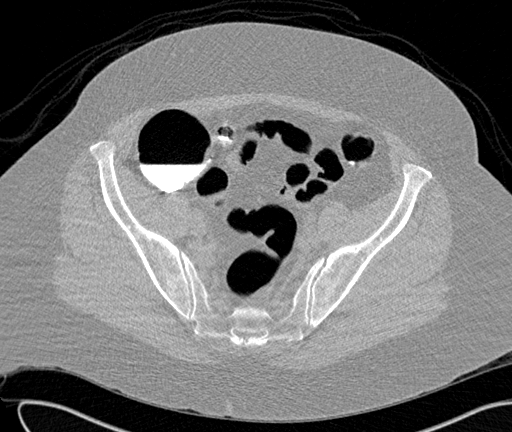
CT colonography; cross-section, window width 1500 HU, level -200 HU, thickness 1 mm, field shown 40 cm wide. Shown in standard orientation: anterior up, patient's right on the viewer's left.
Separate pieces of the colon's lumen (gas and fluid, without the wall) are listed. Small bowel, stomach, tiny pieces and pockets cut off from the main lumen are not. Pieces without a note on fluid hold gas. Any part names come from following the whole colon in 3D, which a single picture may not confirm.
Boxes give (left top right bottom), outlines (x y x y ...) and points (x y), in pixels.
The fluid lies against the back wall of the bowel, so the patient is supine (lying on the back).
Height: about 7 cm below the iliac crests. 5 separate pieces of colon lumen.
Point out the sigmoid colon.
On the patient's right, (197 168 227 194), 1.7 cm wide; sigmoid colon near the rectum, near the midline, outline (271 205 289 212 295 222 291 247 281 259 278 253 266 243 275 232 272 227 263 234 257 235 250 230 233 227 228 220 230 213 238 209 248 215 253 210 256 212), 1.8 cm wide; on the patient's left, (342 136 372 160), 1.6 cm wide.
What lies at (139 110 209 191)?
Cecum, 5.1 cm wide, fluid fills about 30%, contrast-tagged, about 1080 HU, up to 23 mm deep, fluid at (140 162 205 191).
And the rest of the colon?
Rectosigmoid region, near the midline, (227 252 279 293), 2.8 cm wide.